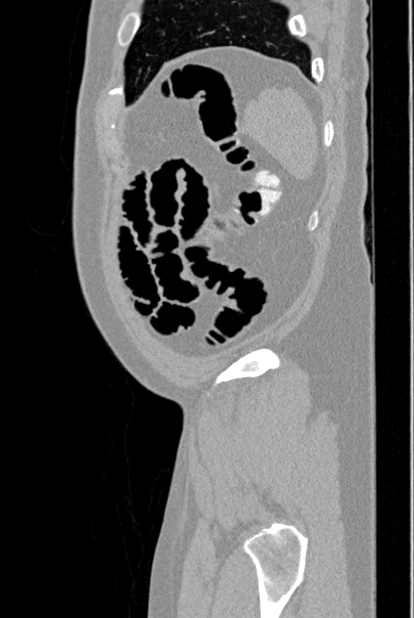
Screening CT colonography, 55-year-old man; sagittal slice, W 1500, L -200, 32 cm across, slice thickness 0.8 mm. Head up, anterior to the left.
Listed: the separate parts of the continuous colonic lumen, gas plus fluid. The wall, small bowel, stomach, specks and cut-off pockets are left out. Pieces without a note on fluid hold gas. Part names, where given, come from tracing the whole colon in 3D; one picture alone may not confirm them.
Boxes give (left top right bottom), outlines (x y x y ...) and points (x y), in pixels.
Position: supine, as the fluid layers on the back side.
The plane lies 14 cm left of the midline. Colon lumen: 5 pieces.
| Part | Place | Width | Content |
| --- | --- | --- | --- |
| descending colon running into the splenic flexure | outline (188 64 199 65 222 76 229 88 232 98 230 103 235 115 235 129 231 134 214 140 205 132 199 112 201 103 206 100 204 96 207 93 204 89 199 89 190 97 175 95 171 75 176 70 181 72) | 2.6 cm | gas |
| descending colon | outline (193 247 205 250 205 258 208 261 225 266 229 272 240 269 244 273 244 279 256 278 262 283 261 289 266 294 260 310 230 337 221 332 215 323 225 307 244 312 238 306 237 299 229 297 235 293 235 288 228 285 223 292 217 293 222 282 220 279 208 288 206 281 209 275 195 274 191 267 195 262 185 255 185 251) | 2.1 cm | gas |
| junction of the sigmoid and descending colon | (210 330 224 342) | 0.5 cm | gas |
| descending colon | (227 147 247 163) | 1.1 cm | gas |
| descending colon | outline (259 190 275 190 279 191 280 194 278 199 269 206 270 209 268 212 260 212 259 210 248 211 246 215 253 220 251 223 249 223 245 220 240 209 242 203 239 195 243 192 252 193 258 192) | 1.6 cm | fluid fills about 45%, contrast-tagged, about 420 HU, up to 18 mm deep, fluid at (258 190 280 212) |